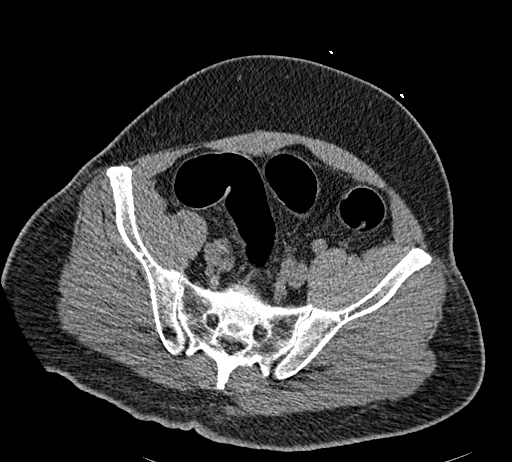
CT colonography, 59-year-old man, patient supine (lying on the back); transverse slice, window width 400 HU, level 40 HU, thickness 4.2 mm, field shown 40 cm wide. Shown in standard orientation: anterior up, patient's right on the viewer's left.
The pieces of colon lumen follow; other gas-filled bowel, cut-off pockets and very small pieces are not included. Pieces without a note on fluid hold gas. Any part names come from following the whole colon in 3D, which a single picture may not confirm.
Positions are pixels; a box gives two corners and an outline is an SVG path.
Level: about 7 cm below the iliac crests. 3 separate pieces of colon lumen.
1. Sigmoid colon near the rectum, near the midline: outline M224 154L247 160L258 175L272 229L266 250L258 256L250 249V242L229 208L231 183L215 200L200 206L186 203L177 194V177L186 163L203 156Z; 3.6 cm wide.
2. Sigmoid colon, on the patient's left: x1=267 y1=156 x2=315 y2=209; 3.1 cm wide.
3. Sigmoid colon near the descending colon, on the patient's left: x1=342 y1=189 x2=382 y2=224; 2.1 cm wide.